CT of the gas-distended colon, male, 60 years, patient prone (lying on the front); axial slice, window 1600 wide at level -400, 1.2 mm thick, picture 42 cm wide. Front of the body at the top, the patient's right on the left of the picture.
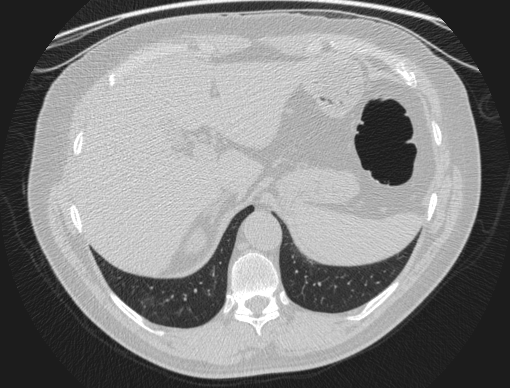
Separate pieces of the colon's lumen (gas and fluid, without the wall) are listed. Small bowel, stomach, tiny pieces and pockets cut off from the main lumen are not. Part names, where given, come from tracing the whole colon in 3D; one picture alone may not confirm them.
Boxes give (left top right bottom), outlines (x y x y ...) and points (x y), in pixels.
Height: about 18 cm above the iliac crests. Colon lumen: one piece.
Splenic flexure, on the patient's left, at (355 100 415 184): 4.0 cm wide, no fluid.